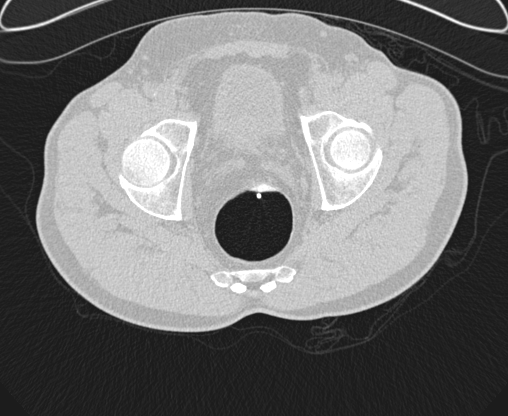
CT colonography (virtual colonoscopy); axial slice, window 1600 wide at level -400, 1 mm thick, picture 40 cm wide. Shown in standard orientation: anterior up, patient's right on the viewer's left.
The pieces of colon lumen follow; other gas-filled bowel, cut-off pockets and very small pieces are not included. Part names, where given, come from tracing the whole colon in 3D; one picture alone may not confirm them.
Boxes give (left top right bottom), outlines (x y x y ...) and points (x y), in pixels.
Patient prone (face down): fluid settles along the anterior wall.
Level: about 13 cm below the iliac crests. One piece of colon lumen.
Rectum, near the midline, at (215 184 291 260): 5.3 cm wide, a little fluid, tagged bright, near 380 HU, up to 7 mm deep, fluid at (253 184 276 192).
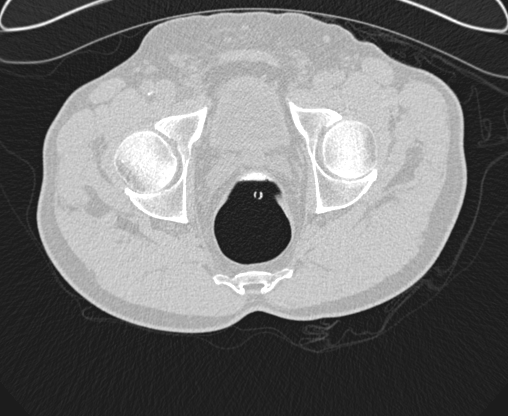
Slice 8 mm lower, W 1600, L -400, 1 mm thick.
Colon lumen: one piece.
Rectum, near the midline, at (215 173 290 263): 5.5 cm wide, about 5% fluid, tagged (400 HU), up to 8 mm deep, fluid at (238 173 270 182).
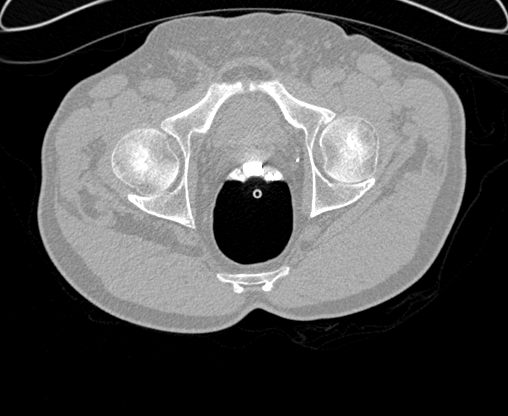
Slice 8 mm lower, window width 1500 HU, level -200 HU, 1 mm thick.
Colon lumen: one piece.
Rectum, near the midline, at (213 161 292 263): 6.1 cm wide, 10% of it is fluid, tagged bright, near 1000 HU, up to 18 mm deep, fluid at (226 161 284 183).